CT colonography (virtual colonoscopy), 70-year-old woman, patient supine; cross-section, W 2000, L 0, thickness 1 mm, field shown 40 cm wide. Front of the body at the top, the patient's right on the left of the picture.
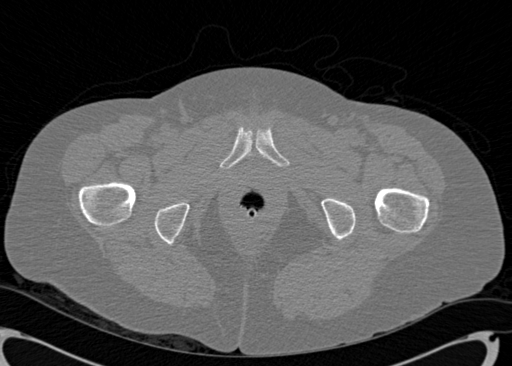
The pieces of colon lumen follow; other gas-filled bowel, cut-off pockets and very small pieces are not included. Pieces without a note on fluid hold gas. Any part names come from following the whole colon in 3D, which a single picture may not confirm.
Pixels: a box is [left, top, right, bottom], an outline [x, y, x, y, ...], a point [x, y].
Level: about 18 cm below the top of the iliac crests. Colon lumen: one piece.
1. Rectum, near the midline: [241, 194, 262, 208]; 0.9 cm wide.